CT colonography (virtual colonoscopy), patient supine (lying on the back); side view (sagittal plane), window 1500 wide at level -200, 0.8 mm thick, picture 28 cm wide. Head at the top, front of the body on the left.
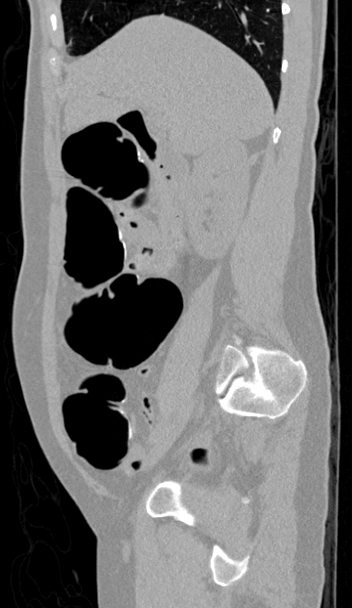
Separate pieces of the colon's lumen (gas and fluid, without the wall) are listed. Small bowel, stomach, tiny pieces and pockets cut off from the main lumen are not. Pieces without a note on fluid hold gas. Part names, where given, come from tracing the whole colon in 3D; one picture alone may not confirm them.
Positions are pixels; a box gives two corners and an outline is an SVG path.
The plane lies 5 cm right of the midline. Colon lumen: 4 pieces.
1. Hepatic flexure running into the ascending colon: x1=62 y1=122 x2=147 y2=199; 4.2 cm wide.
2. Transverse colon: x1=63 y1=375 x2=132 y2=469; 4.1 cm wide; a little fluid, about 180 HU, up to 7 mm deep, fluid at x1=124 y1=417 x2=132 y2=439.
3. Transverse colon: x1=64 y1=187 x2=123 y2=287; 4.4 cm wide; gas, with bright residue at its wall.
4. Ascending colon: x1=65 y1=274 x2=182 y2=369; 5.3 cm wide.